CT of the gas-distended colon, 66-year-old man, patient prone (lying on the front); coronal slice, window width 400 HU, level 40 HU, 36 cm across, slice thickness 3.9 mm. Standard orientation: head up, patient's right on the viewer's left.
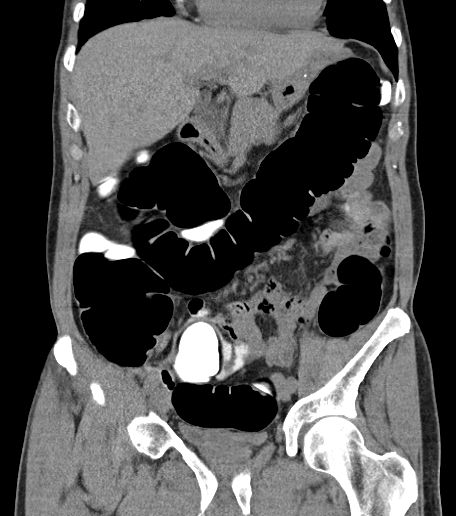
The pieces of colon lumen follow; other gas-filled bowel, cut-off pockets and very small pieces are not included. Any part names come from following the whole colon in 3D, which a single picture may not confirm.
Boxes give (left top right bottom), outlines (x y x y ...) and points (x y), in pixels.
9 separate pieces of colon lumen.
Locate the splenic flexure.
Splenic flexure running into the transverse colon, across the midline, outline (350 59 365 62 377 79 369 88 377 103 348 103 379 111 375 135 362 137 369 142 366 153 350 162 351 172 338 186 319 195 309 187 313 201 303 217 290 217 295 227 253 250 224 282 197 292 173 287 140 253 138 231 162 222 164 227 143 243 149 248 171 232 187 244 184 259 205 245 216 264 211 242 222 231 239 249 228 221 241 212 255 223 242 207 243 189 257 179 269 155 297 137 306 116 317 117 308 109 309 98 326 97 311 85 326 69 342 68), 4.8 cm wide, gas only; on the patient's left, (379 82 390 102), 0.9 cm wide, 85% of it is fluid, tagged (1230 HU), fluid at (379 83 390 98).
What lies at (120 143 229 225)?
Transverse colon, 4.6 cm wide, no fluid.
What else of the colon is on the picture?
Cecum, on the patient's right, (74 255 171 364), 5.0 cm wide, gas, with bright residue at its wall.
Cecum near the ascending colon, on the patient's right, outline (89 234 98 235 99 237 111 244 129 248 131 250 130 254 123 258 116 258 107 256 105 250 85 252 81 249 81 244 83 239), 1.4 cm wide, filled with fluid, contrast-tagged, about 790 HU.
Sigmoid colon, across the midline, (173 386 274 430), 3.0 cm wide, gas only.
Sigmoid colon, near the midline, (176 324 218 380), 2.9 cm wide, filled with fluid, tagged bright, near 1030 HU.
Transverse colon, on the patient's right, outline (215 221 220 221 221 223 205 239 192 240 184 237 182 233 182 230 185 228), 1.2 cm wide, filled with fluid, tagged bright, near 910 HU.
Junction of the sigmoid and descending colon, on the patient's left, outline (354 257 366 261 378 275 377 308 364 323 357 320 352 331 341 335 329 334 321 327 320 308 327 295 340 296 340 287 353 285 351 281 341 280 339 270 346 260), 3.0 cm wide, gas-filled, no fluid.